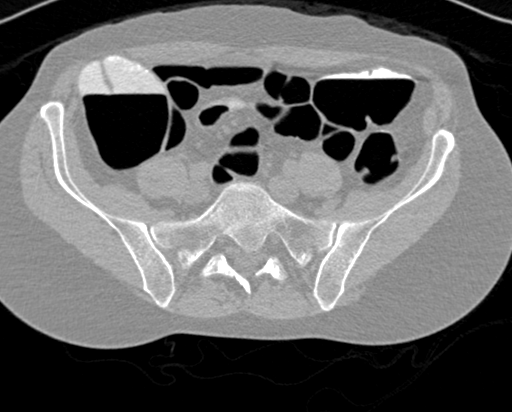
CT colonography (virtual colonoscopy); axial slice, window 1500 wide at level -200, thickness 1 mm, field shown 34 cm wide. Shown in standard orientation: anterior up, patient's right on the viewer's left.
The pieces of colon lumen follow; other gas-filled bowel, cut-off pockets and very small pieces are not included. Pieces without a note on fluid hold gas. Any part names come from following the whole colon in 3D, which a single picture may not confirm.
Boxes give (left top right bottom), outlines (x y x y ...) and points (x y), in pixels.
Position: prone (face down), as the fluid layers on the anterior side.
Level: about 5 cm below the top of the iliac crests. 5 separate pieces of colon lumen.
1. Cecum, on the patient's right: (82 61 167 168); 5.3 cm wide; 35% of it is fluid, tagged (320 HU), up to 24 mm deep, fluid at (82 61 164 96).
2. Cecum, on the patient's right: outline (174 110 179 113 183 120 184 132 179 142 166 149 173 123 172 121); 0.9 cm wide.
3. Sigmoid colon, near the midline: outline (241 153 251 155 254 154 257 157 256 170 252 174 246 174 223 166 222 168 231 178 218 182 213 177 214 167 222 165 220 160 224 156 228 154 233 156 235 154); 1.3 cm wide.
4. Transverse colon, on the patient's left: (313 68 413 130); 3.3 cm wide; about 15% fluid, tagged bright, near 750 HU, up to 8 mm deep, fluid at (324 68 408 79).
5. Sigmoid-descending junction, on the patient's left: outline (375 133 388 134 390 136 395 152 390 156 389 161 397 163 390 173 374 182 367 182 364 179 371 173 369 168 364 165 357 170 355 164 363 144 371 134); 2.0 cm wide.